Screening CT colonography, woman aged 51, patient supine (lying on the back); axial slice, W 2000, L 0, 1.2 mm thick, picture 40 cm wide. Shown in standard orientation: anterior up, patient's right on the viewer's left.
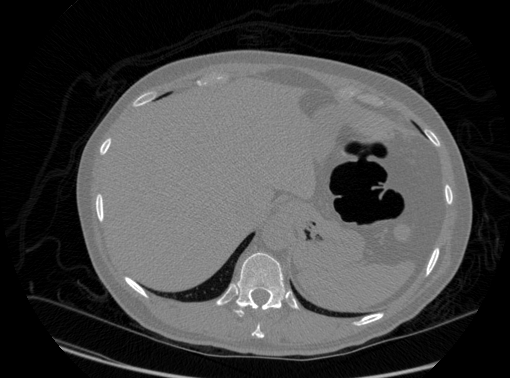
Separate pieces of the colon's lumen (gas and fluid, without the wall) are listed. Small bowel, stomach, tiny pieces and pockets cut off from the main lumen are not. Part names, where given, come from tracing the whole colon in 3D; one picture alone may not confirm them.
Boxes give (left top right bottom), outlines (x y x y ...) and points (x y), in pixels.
Level: about 18 cm above the iliac crests. 2 separate pieces of colon lumen.
| Part | Side | Place | Width | Content |
| --- | --- | --- | --- | --- |
| colonic loop | on the patient's left | outline (375 144 381 145 385 154 377 156 369 153 365 160 379 165 386 176 384 181 378 181 378 185 371 185 370 189 382 189 377 195 379 200 388 190 398 193 403 207 395 217 367 223 346 221 334 206 335 199 343 195 331 190 331 176 335 168 348 162 357 162 361 155 359 153 370 151) | 2.9 cm | gas only |
| colonic loop | on the patient's left | (347 143 361 153) | 0.8 cm | no fluid |
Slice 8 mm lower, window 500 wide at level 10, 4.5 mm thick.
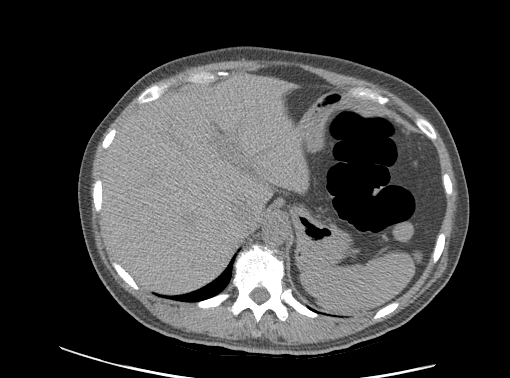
The open lumen of the colon shows in one place.
| Part | Side | Place | Width | Content |
| --- | --- | --- | --- | --- |
| colonic loop | on the patient's left | outline (345 114 353 114 362 121 380 120 390 128 380 137 393 143 395 157 389 164 372 162 387 170 388 179 373 186 369 197 376 198 386 188 397 187 413 201 407 217 378 230 372 226 362 230 340 216 333 202 336 195 327 186 329 171 338 164 350 163 334 153 335 146 347 139 336 137 332 126) | 3.1 cm | gas-filled, no fluid |
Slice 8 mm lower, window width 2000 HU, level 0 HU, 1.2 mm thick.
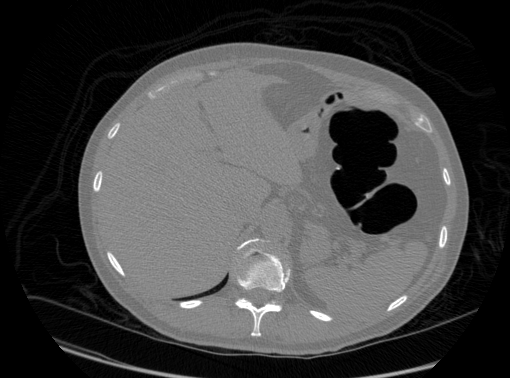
Colon lumen: 2 pieces.
| Part | Side | Place | Width | Content |
| --- | --- | --- | --- | --- |
| colonic loop | on the patient's left | (329 109 397 208) | 4.0 cm | gas-filled, no fluid |
| colonic loop | on the patient's left | outline (391 184 404 186 412 192 416 201 415 210 409 218 386 231 380 233 364 231 362 223 358 221 355 224 348 211 359 208 379 190) | 3.1 cm | no fluid |